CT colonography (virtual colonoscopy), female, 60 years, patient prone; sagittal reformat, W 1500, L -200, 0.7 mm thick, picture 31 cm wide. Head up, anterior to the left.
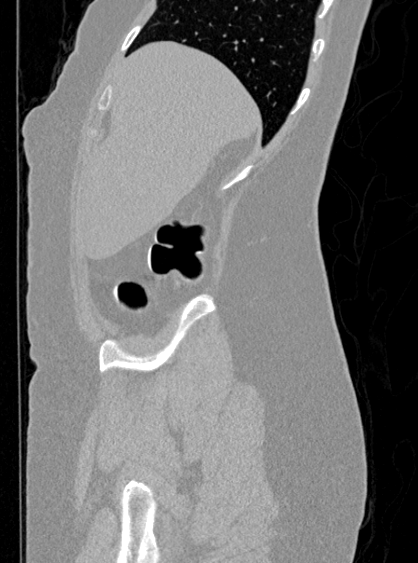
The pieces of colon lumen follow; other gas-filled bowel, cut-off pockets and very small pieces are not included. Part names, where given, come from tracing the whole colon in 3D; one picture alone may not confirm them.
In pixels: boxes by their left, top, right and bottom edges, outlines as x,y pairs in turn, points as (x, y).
The plane lies 10 cm right of the midline. The open lumen of the colon shows in 2 places.
Cecum at (l=114, t=283, r=146, b=306): 1.6 cm wide, about 10% fluid, tagged bright, near 550 HU, up to 4 mm deep, fluid at (l=114, t=288, r=118, b=298). Ascending colon near the cecum at (l=152, t=223, r=202, b=277): 1.9 cm wide, gas-filled; some tagged residue lies along the wall.